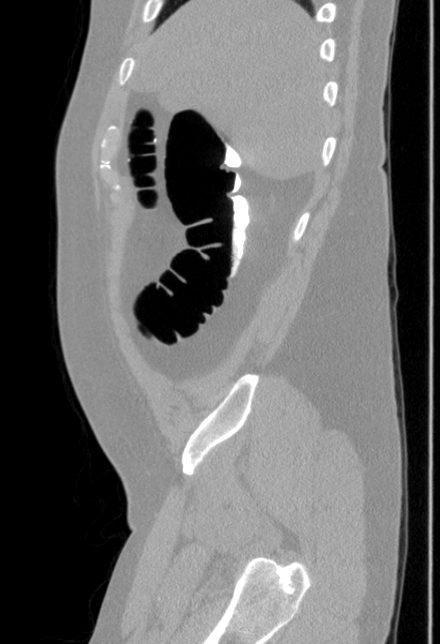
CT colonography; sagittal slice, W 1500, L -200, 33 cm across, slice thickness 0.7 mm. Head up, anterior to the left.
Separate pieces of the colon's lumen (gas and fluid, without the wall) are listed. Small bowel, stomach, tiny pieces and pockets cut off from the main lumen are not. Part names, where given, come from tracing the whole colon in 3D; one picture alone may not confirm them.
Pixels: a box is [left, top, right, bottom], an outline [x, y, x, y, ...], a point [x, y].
Position: supine (face up), as the fluid layers on the posterior side.
The plane lies 12 cm right of the midline. The open lumen of the colon shows in 3 places.
1. Transverse colon: [130, 111, 155, 187]; 1.4 cm wide; gas-filled, no fluid.
2. Hepatic flexure running into the ascending colon: outline [187, 110, 239, 156, 239, 165, 222, 162, 218, 168, 239, 176, 238, 189, 224, 194, 245, 199, 248, 223, 243, 253, 234, 274, 225, 276, 221, 302, 201, 313, 203, 322, 190, 334, 174, 329, 175, 341, 168, 343, 140, 328, 138, 298, 151, 284, 172, 297, 160, 281, 163, 274, 169, 271, 187, 283, 172, 268, 173, 259, 193, 250, 209, 260, 202, 251, 224, 245, 190, 244, 188, 229, 214, 219, 183, 223, 168, 195, 171, 123]; 4.4 cm wide; 10% of it is fluid, tagged bright, near 880 HU, up to 18 mm deep, fluid at [219, 144, 240, 166], [228, 174, 240, 192] and [225, 195, 248, 277].
3. Transverse colon: [139, 190, 155, 206]; 1.1 cm wide; gas only.